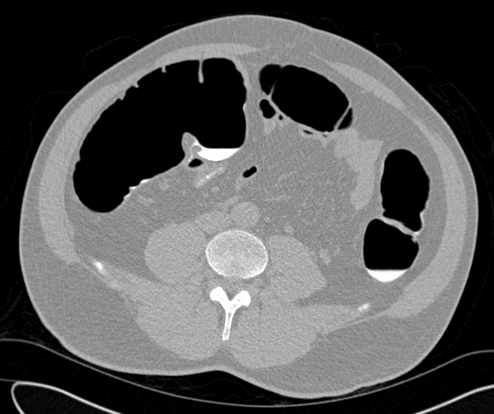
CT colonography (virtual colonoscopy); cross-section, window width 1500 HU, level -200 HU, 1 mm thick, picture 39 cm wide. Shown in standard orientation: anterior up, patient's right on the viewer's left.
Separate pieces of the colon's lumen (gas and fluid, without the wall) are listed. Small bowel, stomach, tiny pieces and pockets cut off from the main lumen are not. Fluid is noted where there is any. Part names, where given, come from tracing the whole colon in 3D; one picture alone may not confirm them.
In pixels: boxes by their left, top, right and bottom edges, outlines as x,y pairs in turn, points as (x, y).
Position: supine (lying on the back), as the fluid layers on the back side.
The slice lies at the iliac crests. The open lumen of the colon shows in 5 places.
1. Stretch from the ascending colon to the cecum, on the patient's right: outline (213,58,230,61,242,79,244,137,239,149,219,160,208,159,200,156,197,137,184,131,180,138,183,157,175,165,129,185,121,201,108,211,84,204,75,190,74,172,81,159,81,147,102,113,118,99,121,101,128,89,138,88,143,77,159,68,166,73,166,66,172,64,196,60,197,81,201,84,203,62); 6.3 cm wide; a little fluid, tagged bright, near 670 HU, up to 15 mm deep, fluid at (l=196, t=142, r=239, b=160).
2. Transverse colon, on the patient's left: outline (267,65,277,65,281,69,289,65,303,68,334,84,344,95,347,105,332,129,316,129,281,110,272,98,275,85,268,93,262,89,260,74); 4.0 cm wide.
3. Transverse colon, on the patient's left: (l=339, t=109, r=351, b=128); 0.5 cm wide.
4. Descending colon, on the patient's left: (l=364, t=219, r=417, b=281); 3.8 cm wide; about 15% fluid, tagged (580 HU), up to 11 mm deep, fluid at (l=368, t=268, r=405, b=281).
5. Sigmoid-descending junction, on the patient's left: (l=381, t=150, r=428, b=230); 3.7 cm wide.
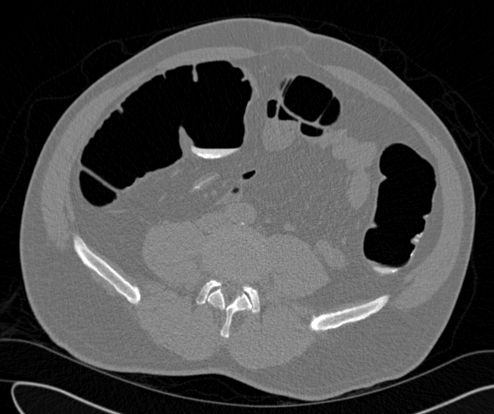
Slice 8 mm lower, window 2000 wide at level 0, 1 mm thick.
The open lumen of the colon shows in 4 places.
1. Ascending colon, on the patient's right: outline (82,171,114,192,115,196,112,200,102,205,97,205,90,202,84,196,81,189,80,173); 1.6 cm wide.
2. Cecum near the ascending colon, on the patient's right: outline (216,61,238,68,242,73,240,80,248,81,251,90,242,116,242,141,235,151,213,158,199,156,192,150,193,139,180,124,177,133,181,155,166,166,136,176,122,188,82,163,90,139,113,112,124,111,121,104,142,85,159,75,165,79,167,71,191,65,192,81,197,82,196,66); 5.2 cm wide; a little fluid, tagged bright, near 640 HU, up to 10 mm deep, fluid at (l=192, t=146, r=237, b=158).
3. Transverse colon, on the patient's left: (l=284, t=76, r=338, b=124); 3.0 cm wide.
4. Sigmoid-descending junction, on the patient's left: outline (394,144,410,148,425,160,433,170,435,185,430,210,421,216,423,228,409,239,414,246,407,260,398,270,381,273,366,256,364,241,367,231,378,226,374,219,379,187,387,178,381,171,380,159,386,148); 4.0 cm wide; about 5% fluid, contrast-tagged, about 410 HU, up to 11 mm deep, fluid at (l=372, t=260, r=398, b=273).
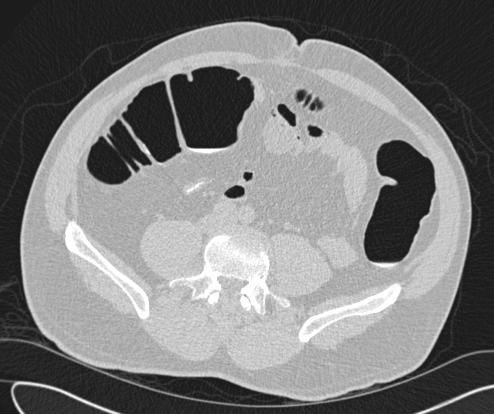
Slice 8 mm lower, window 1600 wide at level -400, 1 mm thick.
The open lumen of the colon shows in 4 places.
1. Ascending colon near the cecum, on the patient's right: outline (117,120,124,126,150,163,143,164,132,157,132,161,138,167,135,170,124,159,130,174,121,182,108,183,94,176,87,163,91,148,100,137,116,149,108,135,112,136,110,128); 2.6 cm wide.
2. Cecum near the ascending colon, on the patient's right: outline (159,82,163,82,165,86,180,149,162,161,152,155,122,114,128,110,128,105,143,88); 3.4 cm wide.
3. Cecum, near the midline: (l=170, t=67, r=253, b=152); 5.0 cm wide; a little fluid, tagged bright, near 520 HU, up to 4 mm deep, fluid at (l=190, t=148, r=220, b=152).
4. Sigmoid-descending junction, on the patient's left: outline (391,141,405,142,429,160,434,190,407,252,393,266,378,266,366,254,364,241,381,189,398,184,393,177,381,174,377,165,378,151); 3.7 cm wide; under 5% fluid, contrast-tagged, about 330 HU, up to 5 mm deep, fluid at (l=374, t=261, r=395, b=266).